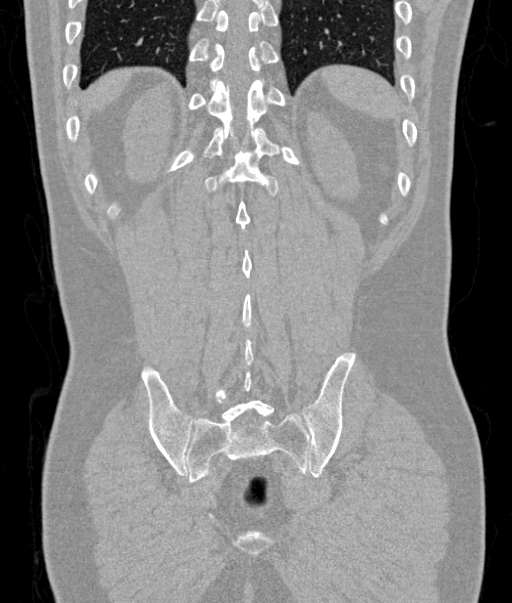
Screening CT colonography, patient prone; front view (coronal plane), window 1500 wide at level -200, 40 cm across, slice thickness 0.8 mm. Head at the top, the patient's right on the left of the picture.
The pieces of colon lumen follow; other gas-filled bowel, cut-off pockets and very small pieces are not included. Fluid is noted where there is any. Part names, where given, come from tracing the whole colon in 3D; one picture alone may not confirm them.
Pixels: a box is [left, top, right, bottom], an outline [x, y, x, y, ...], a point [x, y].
Colon lumen: one piece.
1. Rectum, near the midline: [251, 480, 263, 500]; 0.9 cm wide.